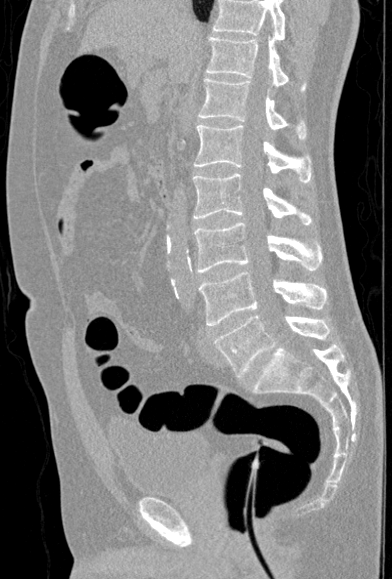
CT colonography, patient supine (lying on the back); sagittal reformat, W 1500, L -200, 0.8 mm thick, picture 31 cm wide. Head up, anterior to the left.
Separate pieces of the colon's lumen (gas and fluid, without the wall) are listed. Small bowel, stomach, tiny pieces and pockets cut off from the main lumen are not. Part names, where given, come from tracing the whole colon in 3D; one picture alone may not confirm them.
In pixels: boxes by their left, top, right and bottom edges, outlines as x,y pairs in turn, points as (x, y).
The plane lies in the midline. 8 separate pieces of colon lumen.
1. Transverse colon: (l=60, t=55, r=126, b=137); 4.4 cm wide; gas-filled, no fluid.
2. Sigmoid colon: (l=86, t=317, r=117, b=349); 2.3 cm wide; gas-filled, no fluid.
3. Sigmoid colon: (l=102, t=367, r=128, b=388); 1.7 cm wide; gas-filled, no fluid.
4. Sigmoid colon: (l=118, t=385, r=141, b=412); 1.6 cm wide; filled with gas.
5. Sigmoid colon: (l=139, t=385, r=216, b=430); 2.8 cm wide; filled with gas.
6. Rectum near the sigmoid colon: outline (230,394,256,409,295,407,307,413,318,429,319,450,308,463,310,474,305,486,293,498,271,505,262,517,256,515,255,506,261,465,259,451,263,446,283,454,293,453,283,442,256,432,229,434,220,430,213,419); 3.7 cm wide; filled with gas.
7. Rectum: outline (254,452,254,456,249,462,250,470,243,499,242,519,244,530,242,532,230,525,226,488,229,473,234,463,239,458); 1.5 cm wide; gas-filled; some tagged residue lies along the wall.
8. Colon: outline (251,491,250,524,254,538,254,543,271,577,260,561,249,532,248,504); 0.3 cm wide; gas-filled, no fluid.